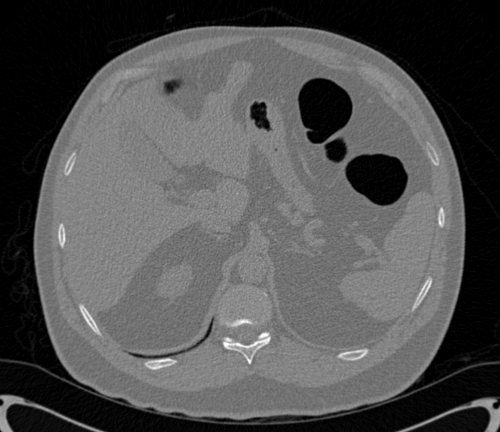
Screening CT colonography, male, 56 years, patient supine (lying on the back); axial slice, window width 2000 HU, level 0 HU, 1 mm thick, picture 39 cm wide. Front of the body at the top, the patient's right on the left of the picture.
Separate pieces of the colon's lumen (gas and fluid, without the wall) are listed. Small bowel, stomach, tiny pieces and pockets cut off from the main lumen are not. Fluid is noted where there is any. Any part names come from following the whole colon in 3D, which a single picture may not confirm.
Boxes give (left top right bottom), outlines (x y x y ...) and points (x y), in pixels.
The slice lies about 15 cm above the top of the iliac crests. 3 separate pieces of colon lumen.
Left colic (splenic) flexure running into the transverse colon, on the patient's left, at (299 79 351 142): 3.9 cm wide. Left colic (splenic) flexure, on the patient's left, at (326 140 345 161): 1.4 cm wide. Descending colon running into the left colic (splenic) flexure, on the patient's left, at (346 154 406 204): 3.6 cm wide.
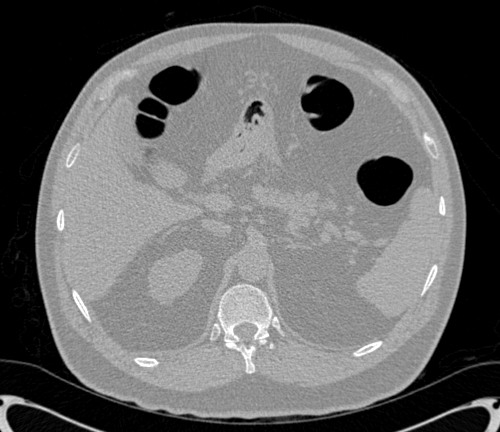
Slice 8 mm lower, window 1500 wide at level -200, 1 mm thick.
Colon lumen: 5 pieces.
Hepatic flexure, on the patient's right, at (136 114 163 137): 1.5 cm wide. Transverse colon near the hepatic flexure, on the patient's right, at outline (147 98 155 100 165 107 166 115 164 118 139 108 139 104): 1.1 cm wide. Transverse colon near the hepatic flexure, on the patient's right, at (149 66 198 104): 2.8 cm wide. Transverse colon near the left colic (splenic) flexure, on the patient's left, at (302 76 353 129): 3.0 cm wide. Descending colon near the left colic (splenic) flexure, on the patient's left, at (357 157 411 205): 3.5 cm wide.
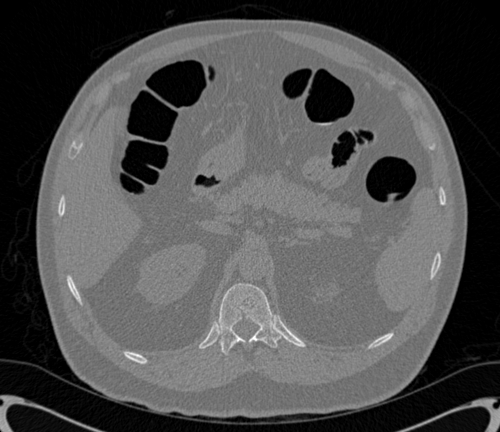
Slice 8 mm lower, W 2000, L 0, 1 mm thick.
7 separate pieces of colon lumen.
Hepatic flexure, on the patient's right, at outline (121 174 124 174 141 184 142 190 135 192 129 191 125 188 120 178): 0.9 cm wide. Hepatic flexure, on the patient's right, at (122 141 167 183): 2.0 cm wide. Transverse colon running into the hepatic flexure, on the patient's right, at (128 91 176 141): 3.0 cm wide. Transverse colon, on the patient's right, at (146 61 205 107): 3.3 cm wide. Transverse colon, on the patient's left, at (283 69 310 97): 1.6 cm wide. Transverse colon, on the patient's left, at (305 69 353 121): 3.1 cm wide. Descending colon near the left colic (splenic) flexure, on the patient's left, at (366 157 415 201): 2.7 cm wide.